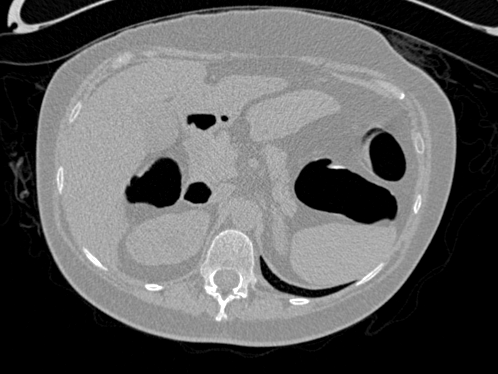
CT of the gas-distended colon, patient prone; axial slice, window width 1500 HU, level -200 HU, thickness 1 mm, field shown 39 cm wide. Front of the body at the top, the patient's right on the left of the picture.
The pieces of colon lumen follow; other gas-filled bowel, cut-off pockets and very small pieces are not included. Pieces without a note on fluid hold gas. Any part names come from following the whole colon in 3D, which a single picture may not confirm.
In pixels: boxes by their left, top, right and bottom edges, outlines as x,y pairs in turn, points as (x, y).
Height: about 15 cm above the iliac crests. 3 separate pieces of colon lumen.
1. Right colic (hepatic) flexure, on the patient's right: (l=126, t=159, r=180, b=206); 3.0 cm wide.
2. Descending colon near the left colic (splenic) flexure, on the patient's left: outline (323,159,330,161,325,166,328,169,346,169,387,190,395,200,393,218,383,217,367,223,340,212,311,207,300,200,295,183,301,171,311,162); 3.4 cm wide.
3. Transverse colon near the left colic (splenic) flexure, on the patient's left: (l=370, t=132, r=405, b=180); 2.5 cm wide.